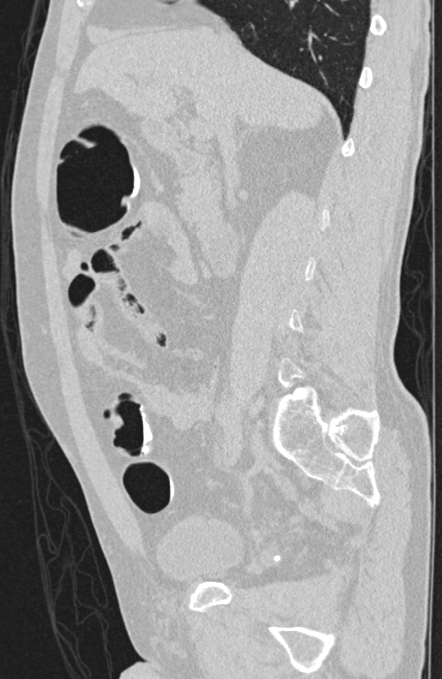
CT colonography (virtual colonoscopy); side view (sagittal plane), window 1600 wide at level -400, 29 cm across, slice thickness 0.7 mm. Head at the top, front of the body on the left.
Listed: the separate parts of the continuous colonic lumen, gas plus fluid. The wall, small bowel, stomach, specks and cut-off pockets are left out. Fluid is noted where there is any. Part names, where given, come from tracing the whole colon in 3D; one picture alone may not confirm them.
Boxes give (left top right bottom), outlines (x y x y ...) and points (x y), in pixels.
The fluid lies against the posterior wall of the bowel, so the patient is supine (face up).
The plane lies 4 cm right of the midline. The open lumen of the colon shows in 3 places.
1. Transverse colon near the right colic (hepatic) flexure: (57 126 139 231); 4.5 cm wide; a little fluid, tagged (920 HU), fluid at (125 163 139 198).
2. Sigmoid colon: outline (122 394 127 394 129 401 142 407 151 434 146 450 144 451 142 447 139 447 139 453 137 454 131 454 131 451 125 447 114 444 116 438 115 431 124 424 123 418 117 411 121 401 126 399 120 398); 2.0 cm wide; about 15% fluid, tagged (1050 HU), up to 8 mm deep, fluid at (140 416 151 451).
3. Sigmoid colon: (124 463 169 512); 2.7 cm wide; gas-filled; some tagged residue lies along the wall.